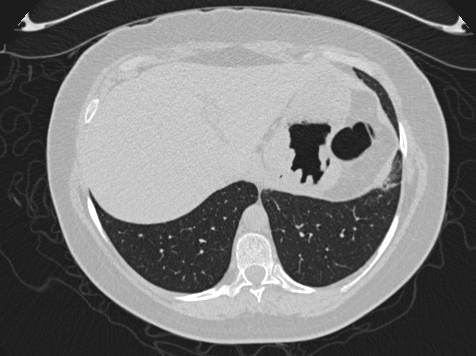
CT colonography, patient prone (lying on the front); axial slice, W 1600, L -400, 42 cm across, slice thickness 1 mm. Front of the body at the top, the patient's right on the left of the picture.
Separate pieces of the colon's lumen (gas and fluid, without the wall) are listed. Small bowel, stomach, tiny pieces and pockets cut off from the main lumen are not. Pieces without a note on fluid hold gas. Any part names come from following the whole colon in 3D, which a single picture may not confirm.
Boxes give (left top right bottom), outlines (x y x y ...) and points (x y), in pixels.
Level: about 19 cm above the iliac crests. One piece of colon lumen.
1. Left colic (splenic) flexure, on the patient's left: (332 122 370 159); 2.5 cm wide.